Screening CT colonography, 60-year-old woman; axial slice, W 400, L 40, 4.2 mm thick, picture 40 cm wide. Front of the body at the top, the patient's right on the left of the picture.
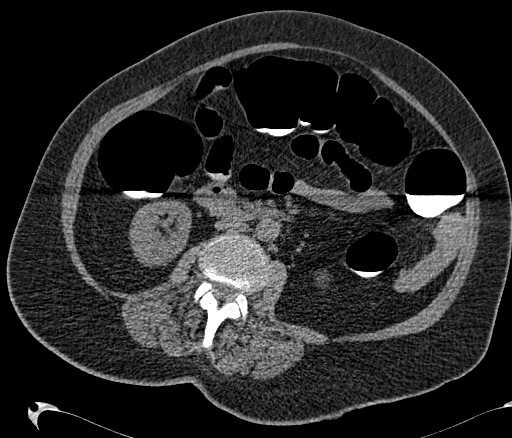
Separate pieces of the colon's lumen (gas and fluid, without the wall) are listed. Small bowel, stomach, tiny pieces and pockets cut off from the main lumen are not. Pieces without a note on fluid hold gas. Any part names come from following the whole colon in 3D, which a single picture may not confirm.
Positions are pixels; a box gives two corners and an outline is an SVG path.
Patient supine: fluid settles along the posterior wall.
The slice lies about 6 cm above the iliac crests. The open lumen of the colon shows in 4 places.
1. Ascending colon, on the patient's right: x1=99 y1=113 x2=201 y2=196; 5.4 cm wide; about 5% fluid, tagged (490 HU), up to 7 mm deep, fluid at x1=124 y1=188 x2=161 y2=196.
2. Transverse colon, on the patient's left: outline M266 58L328 68L336 79L333 102L343 76L365 81L374 94L369 108L381 99L400 120V128L409 138L406 152L389 162L375 159L364 153L358 142L345 138L335 121L329 127L316 128L300 115L289 132L273 134L258 130L239 96L236 77L243 72L245 83L249 68Z; 5.0 cm wide; a little fluid, contrast-tagged, about 1050 HU, up to 6 mm deep, fluid at x1=257 y1=127 x2=292 y2=134.
3. Descending colon, on the patient's left: x1=348 y1=234 x2=395 y2=275; 2.8 cm wide; fluid fills about 10%, contrast-tagged, about 600 HU, up to 5 mm deep, fluid at x1=355 y1=269 x2=379 y2=275.
4. Transverse colon, on the patient's left: x1=406 y1=150 x2=464 y2=216; 4.4 cm wide; 30% of it is fluid, contrast-tagged, about 1200 HU, up to 20 mm deep, fluid at x1=407 y1=192 x2=462 y2=216.